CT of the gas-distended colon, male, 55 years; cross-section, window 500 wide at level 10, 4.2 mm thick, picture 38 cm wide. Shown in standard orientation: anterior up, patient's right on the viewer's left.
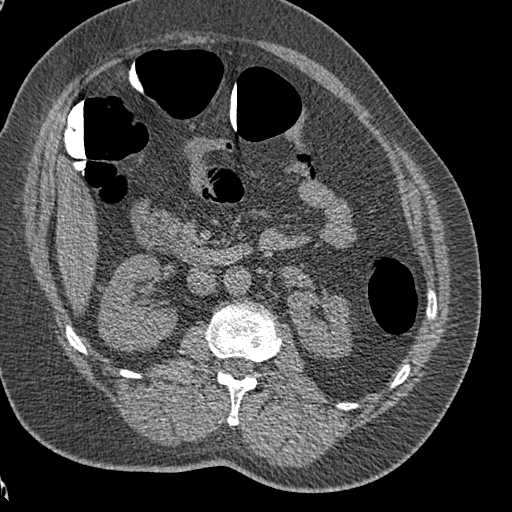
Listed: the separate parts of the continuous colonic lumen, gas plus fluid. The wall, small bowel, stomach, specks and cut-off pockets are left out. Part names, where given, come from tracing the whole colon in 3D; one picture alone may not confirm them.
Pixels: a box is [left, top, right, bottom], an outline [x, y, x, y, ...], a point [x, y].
Position: in right lateral decubitus (on the right side), as the fluid layers on the right side.
Level: about 10 cm above the top of the iliac crests. The open lumen of the colon shows in 6 places.
| Part | Side | Place | Width | Content |
| --- | --- | --- | --- | --- |
| ascending colon near the hepatic flexure | on the patient's right | [66, 97, 147, 158] | 3.1 cm | about 20% fluid, tagged (1120 HU), up to 15 mm deep, fluid at [66, 101, 85, 157] |
| ascending colon | on the patient's right | [85, 162, 115, 186] | 1.6 cm | no fluid |
| ascending colon | on the patient's right | [102, 177, 124, 200] | 1.3 cm | gas-filled, no fluid |
| transverse colon near the hepatic flexure | on the patient's right | [136, 50, 222, 118] | 4.3 cm | gas only |
| transverse colon | near the midline | [231, 68, 300, 140] | 4.7 cm | about 5% fluid, contrast-tagged, about 1270 HU, up to 5 mm deep, fluid at [231, 87, 237, 130] |
| descending colon | on the patient's left | [369, 260, 416, 332] | 3.4 cm | gas-filled, no fluid |